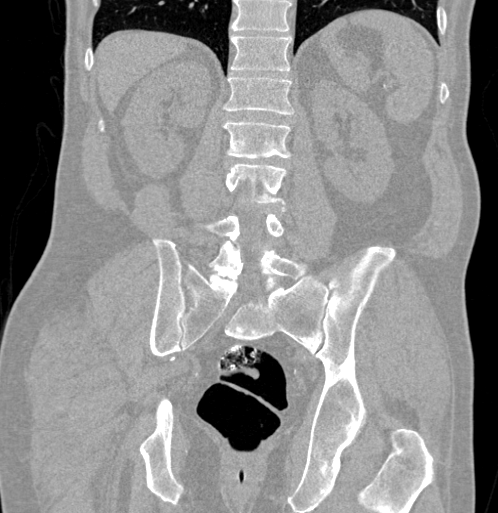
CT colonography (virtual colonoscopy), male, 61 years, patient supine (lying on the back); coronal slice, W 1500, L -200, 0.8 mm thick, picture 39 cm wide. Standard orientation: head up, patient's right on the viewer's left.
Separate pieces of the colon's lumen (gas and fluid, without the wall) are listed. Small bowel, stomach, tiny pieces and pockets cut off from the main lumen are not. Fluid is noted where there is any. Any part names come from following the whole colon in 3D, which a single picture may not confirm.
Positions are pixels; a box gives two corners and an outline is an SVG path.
2 separate pieces of colon lumen.
1. Rectum: outline M219 383L255 398L279 420L274 431L261 438L252 450L236 449L227 436L197 412L205 392Z; 3.7 cm wide.
2. Rectosigmoid region, near the midline: outline M263 352L277 361L283 373L286 407L280 410L261 395L221 378L222 376L230 377L242 373L254 380L258 379L260 376L259 370L251 366L256 362L260 363Z; 2.2 cm wide.